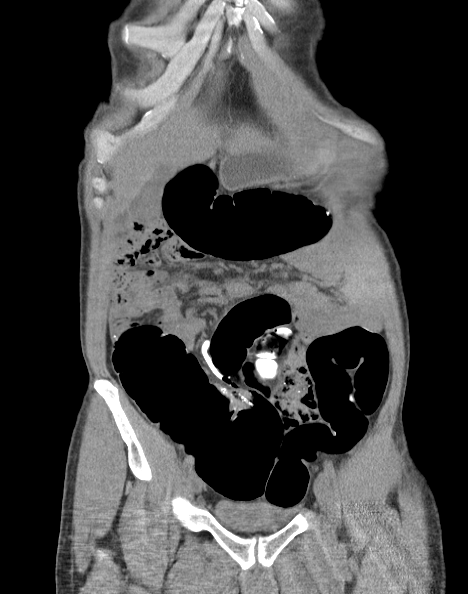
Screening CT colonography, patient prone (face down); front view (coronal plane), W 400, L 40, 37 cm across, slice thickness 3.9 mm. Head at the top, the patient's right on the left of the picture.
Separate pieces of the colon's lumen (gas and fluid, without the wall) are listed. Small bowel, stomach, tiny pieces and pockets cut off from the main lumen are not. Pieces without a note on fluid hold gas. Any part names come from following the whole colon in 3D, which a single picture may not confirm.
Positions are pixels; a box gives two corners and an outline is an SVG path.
Colon lumen: 5 pieces.
Stretch from the ascending colon to the cecum, on the patient's right, at outline M139 328H154L160 339L173 336L182 343L181 357L191 355L207 383L226 402L228 426L240 413L256 415L263 400L273 409L281 428L280 438L260 495L240 499L215 489L197 471V457L188 451L187 443L163 428L162 419L153 420L128 392L121 378L125 370H117L114 352L124 335Z: 5.4 cm wide. Transverse colon running into the right colic (hepatic) flexure, across the midline, at outline M195 167H203L214 178V193L204 195L212 198L210 211L220 197L230 198L234 208L235 195L267 189L271 197L281 194L301 198L321 209L327 217V227L314 241L261 257L232 258L198 249L177 233L164 212L169 184Z: 4.8 cm wide. Sigmoid colon, near the midline, at outline M266 296H274L287 305L288 321L263 327L250 345L244 347V356L236 369L219 367L214 361L211 347L220 324L239 304Z: 2.8 cm wide, gas, with bright residue at its wall. Sigmoid colon, near the midline, at outline M280 328L288 329L291 334L288 339L282 342L278 354L273 356L257 354L263 337L266 334H271Z: 1.6 cm wide, part gas, part fluid. Sigmoid colon, on the patient's left, at outline M354 328L377 335L384 345L386 377L378 403L368 412L357 396L356 378L367 356L359 355L356 364L347 367L330 355L328 362L345 376L349 388L346 399L365 426L344 449L331 450L318 444L312 457L301 455L298 460L307 472L304 492L290 505L277 504L267 497V487L278 463L284 459L280 456L286 437L299 428L313 426L325 427L334 438L338 434L322 414L308 349L320 338Z: 2.8 cm wide, gas, with bright residue at its wall.